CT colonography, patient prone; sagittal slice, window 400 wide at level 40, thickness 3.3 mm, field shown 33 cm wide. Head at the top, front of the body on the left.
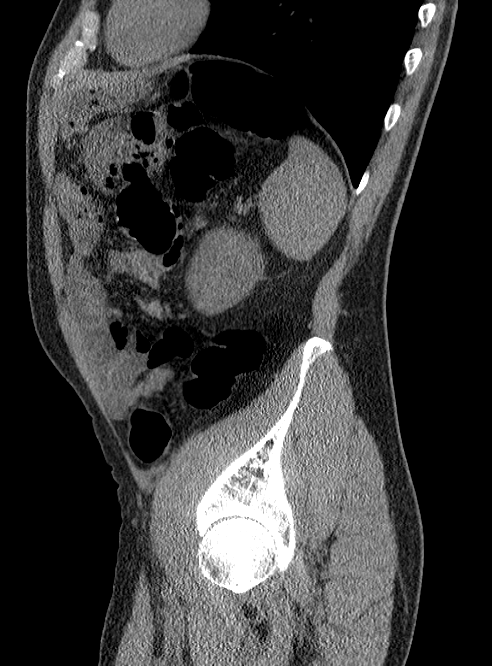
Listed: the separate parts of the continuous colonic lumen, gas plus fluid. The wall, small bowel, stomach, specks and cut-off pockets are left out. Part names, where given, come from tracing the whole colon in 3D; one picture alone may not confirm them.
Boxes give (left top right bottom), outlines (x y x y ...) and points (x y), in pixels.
The plane lies 9 cm left of the midline. The open lumen of the colon shows in 5 places.
| Part | Place | Width | Content |
| --- | --- | --- | --- |
| transverse colon | outline (129 166 131 169 137 167 143 173 145 180 147 179 155 195 167 207 165 209 172 218 173 233 163 238 168 245 162 251 150 250 139 237 132 234 133 230 129 224 121 222 118 200 123 191 130 193 137 182 127 177) | 2.6 cm | filled with gas |
| sigmoid colon | (131 412 169 459) | 2.3 cm | no fluid |
| descending colon | (172 130 232 197) | 2.8 cm | gas only |
| sigmoid-descending junction | outline (226 334 256 337 262 347 258 353 259 360 253 368 232 373 227 394 223 398 209 406 195 404 188 395 189 385 200 378 194 370 194 361 206 350 229 349 227 342 219 341) | 2.4 cm | filled with gas |
| descending colon running into the splenic flexure | (193 63 304 136) | 3.7 cm | filled with gas |